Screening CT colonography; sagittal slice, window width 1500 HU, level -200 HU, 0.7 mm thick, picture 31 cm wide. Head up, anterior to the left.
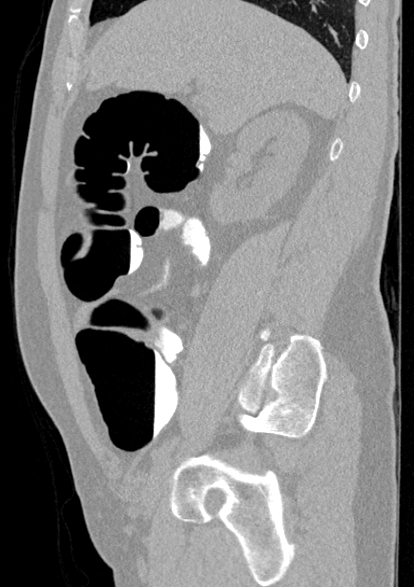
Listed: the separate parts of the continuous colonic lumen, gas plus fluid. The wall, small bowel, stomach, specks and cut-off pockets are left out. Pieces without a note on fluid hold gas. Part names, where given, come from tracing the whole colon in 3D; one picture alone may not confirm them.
Boxes give (left top right bottom), outlines (x y x y ...) and points (x y), in pixels.
Position: supine, as the fluid layers on the back side.
The plane lies 5 cm right of the midline. The open lumen of the colon shows in 5 places.
Transverse colon at (61 228 142 301): 3.4 cm wide, 10% of it is fluid, tagged (1120 HU), up to 12 mm deep, fluid at (127 228 142 273). Stretch from the transverse colon to the ascending colon at (75 92 210 210): 3.8 cm wide, about 5% fluid, contrast-tagged, about 1030 HU, up to 12 mm deep, fluid at (195 127 210 169) and (121 164 129 175). Cecum at (76 329 177 450): 5.9 cm wide, 20% of it is fluid, tagged (980 HU), up to 19 mm deep, fluid at (152 352 177 436). Transverse colon at (90 212 124 225): 0.8 cm wide. Cecum near the ascending colon at (91 299 146 328): 1.9 cm wide.